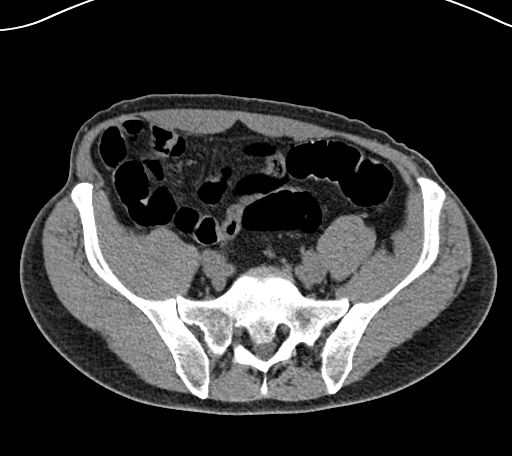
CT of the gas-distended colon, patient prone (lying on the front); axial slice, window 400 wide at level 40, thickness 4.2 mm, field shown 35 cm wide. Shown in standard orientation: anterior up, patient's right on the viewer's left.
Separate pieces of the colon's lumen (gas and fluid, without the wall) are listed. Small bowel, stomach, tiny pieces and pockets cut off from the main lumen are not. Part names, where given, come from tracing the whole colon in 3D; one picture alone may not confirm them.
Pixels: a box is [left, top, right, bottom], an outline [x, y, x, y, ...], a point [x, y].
Level: about 6 cm below the iliac crests. Colon lumen: 2 pieces.
| Part | Side | Place | Width | Content |
| --- | --- | --- | --- | --- |
| sigmoid colon | on the patient's left | [287, 142, 358, 182] | 2.1 cm | gas only |
| sigmoid colon | on the patient's left | outline [364, 161, 366, 161, 366, 166, 371, 166, 377, 170, 379, 166, 381, 166, 389, 179, 389, 185, 385, 195, 378, 201, 371, 198, 369, 204, 355, 202, 346, 191, 348, 184, 362, 169] | 2.1 cm | gas only |